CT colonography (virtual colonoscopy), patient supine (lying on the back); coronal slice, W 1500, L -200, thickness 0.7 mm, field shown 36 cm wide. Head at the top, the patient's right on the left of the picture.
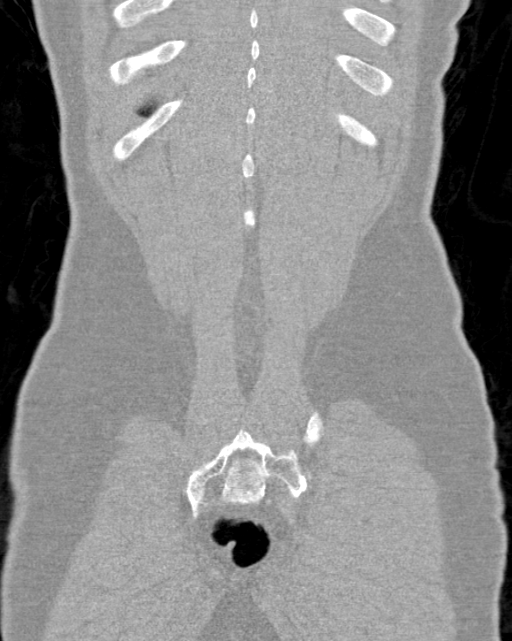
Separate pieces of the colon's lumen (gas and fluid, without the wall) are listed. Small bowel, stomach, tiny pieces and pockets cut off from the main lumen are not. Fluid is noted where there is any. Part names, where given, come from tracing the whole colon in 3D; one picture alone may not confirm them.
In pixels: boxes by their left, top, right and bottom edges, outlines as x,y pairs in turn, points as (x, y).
Colon lumen: one piece.
1. Rectum, near the midline: outline (221,522,226,522,230,526,238,526,242,522,251,522,260,531,261,528,268,540,265,553,253,563,244,566,237,564,233,554,237,542,234,539,230,539,222,544,214,536,214,533,219,530,218,525); 2.1 cm wide.